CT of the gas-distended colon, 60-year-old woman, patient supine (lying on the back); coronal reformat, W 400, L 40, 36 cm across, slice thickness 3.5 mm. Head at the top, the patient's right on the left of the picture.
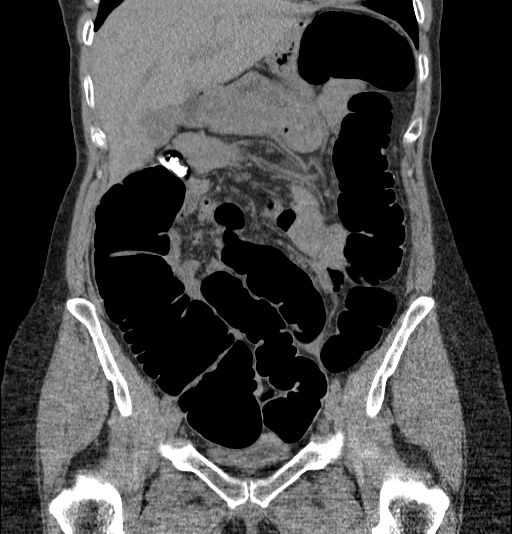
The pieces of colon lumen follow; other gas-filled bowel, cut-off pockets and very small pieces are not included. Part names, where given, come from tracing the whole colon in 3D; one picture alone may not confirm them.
Positions are pixels; a box gives two corners and an outline is an SVG path.
Colon lumen: 10 pieces.
1. Ascending colon near the right colic (hepatic) flexure, on the patient's right: x1=96 y1=166 x2=184 y2=253; 4.2 cm wide; gas-filled; some tagged residue lies along the wall.
2. Stretch from the ascending colon to the cecum, on the patient's right: outline M96 252L103 260L159 257L168 266L170 278L182 286L166 306L184 296L188 299L177 320L187 316L191 303L200 302L224 324V335L232 337L177 393L165 390L158 382L162 373L150 375L145 369L147 362L138 359L147 350H133L136 342L128 341L126 335L135 328L121 326L128 318L115 321L110 317L105 305L110 298L101 294L97 280Z; 4.4 cm wide; gas-filled, no fluid.
3. Cecum, near the midline: outline M238 342L250 353L253 372L250 378L255 383L250 393L259 412L260 429L251 442L232 446L211 440L191 425L190 409H183L180 400L217 370Z; 4.5 cm wide; gas-filled, no fluid.
4. Sigmoid colon, across the midline: outline M218 273L238 280L253 301L267 303L284 324L277 333L291 338L289 344L295 350L292 357L312 362L323 376L324 393L318 397L319 404L308 425L294 441H286L265 423L264 408L272 401H286L290 393L298 394L301 381L297 378L291 386L281 387L271 382L269 374H261L257 350L266 339L252 341L203 292L204 282Z; 2.6 cm wide; gas only.
5. Sigmoid colon, near the midline: x1=216 y1=206 x2=242 y2=227; 1.3 cm wide; gas-filled, no fluid.
6. Sigmoid colon, near the midline: outline M227 232L240 243L275 250L305 274L322 307L323 321L317 333L307 337L298 322L288 321L281 312L285 304L282 298L275 302L255 293L248 284L249 273L240 272L223 260L229 246Z; 3.0 cm wide; no fluid.
7. Left colic (splenic) flexure, on the patient's left: x1=299 y1=14 x2=412 y2=89; 4.3 cm wide; gas only.
8. Sigmoid-descending junction, on the patient's left: x1=322 y1=337 x2=358 y2=370; 1.9 cm wide; no fluid.
9. Transverse colon, on the patient's left: x1=334 y1=93 x2=403 y2=283; 3.3 cm wide; no fluid.
10. Sigmoid-descending junction, on the patient's left: x1=339 y1=288 x2=395 y2=347; 2.5 cm wide; gas only.